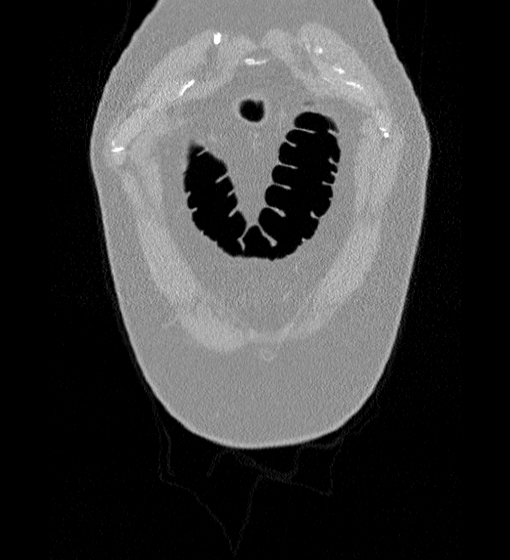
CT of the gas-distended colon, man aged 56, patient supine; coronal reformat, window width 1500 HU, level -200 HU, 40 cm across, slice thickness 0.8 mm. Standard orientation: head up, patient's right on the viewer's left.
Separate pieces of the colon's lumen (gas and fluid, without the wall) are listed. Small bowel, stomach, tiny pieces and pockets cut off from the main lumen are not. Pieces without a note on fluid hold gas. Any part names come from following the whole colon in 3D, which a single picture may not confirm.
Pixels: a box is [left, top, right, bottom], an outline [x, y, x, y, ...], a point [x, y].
Colon lumen: one piece.
Transverse colon near the right colic (hepatic) flexure, across the midline, at outline [305, 113, 333, 125, 326, 131, 335, 138, 338, 160, 327, 161, 336, 171, 329, 171, 332, 182, 321, 181, 330, 186, 328, 207, 319, 216, 309, 211, 317, 224, 292, 252, 272, 259, 232, 255, 193, 220, 198, 208, 189, 207, 185, 183, 192, 147, 202, 148, 197, 157, 207, 153, 225, 168, 214, 182, 227, 178, 232, 186, 225, 196, 233, 193, 236, 202, 227, 216, 238, 212, 245, 222, 236, 239, 240, 249, 245, 250, 243, 238, 253, 226, 272, 248, 278, 242, 259, 217, 265, 208, 286, 216, 267, 203, 266, 190, 292, 188, 272, 173, 279, 165, 298, 168, 279, 159, 280, 147, 297, 145, 286, 137, 293, 130, 317, 132, 295, 124]: 2.7 cm wide.